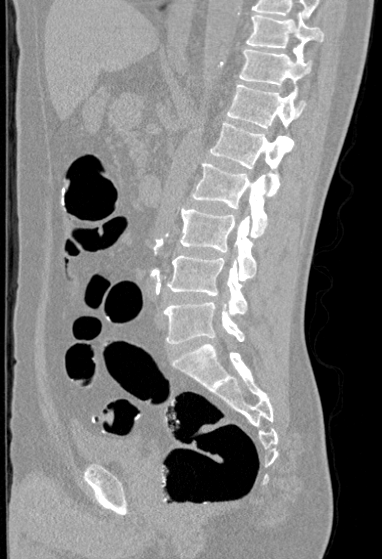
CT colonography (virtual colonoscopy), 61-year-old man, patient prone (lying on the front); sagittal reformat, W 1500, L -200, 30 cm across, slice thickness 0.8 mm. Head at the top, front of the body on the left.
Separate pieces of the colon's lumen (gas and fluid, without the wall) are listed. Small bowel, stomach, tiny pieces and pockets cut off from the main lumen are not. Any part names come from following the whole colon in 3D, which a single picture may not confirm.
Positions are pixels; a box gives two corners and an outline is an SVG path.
The plane lies in the midline. The open lumen of the colon shows in 6 places.
Transverse colon at x1=65 y1=155 x2=116 y2=220: 3.6 cm wide, gas, with bright residue at its wall. Sigmoid colon at x1=66 y1=344 x2=94 y2=378: 2.1 cm wide, gas only. Sigmoid colon at outline M114 342H125L140 348L151 357L168 382L165 399L159 402H153L151 397L142 399L125 389L110 374L104 351Z: 3.2 cm wide, gas-filled, no fluid. Sigmoid colon at outline M120 399L127 400L138 411L132 419L133 422L130 429L125 434L111 432L106 430L104 427L105 423L109 427H111L115 418L113 408L108 407V405L111 402H115Z: 1.6 cm wide, gas-filled; some tagged residue lies along the wall. Sigmoid colon at x1=105 y1=282 x2=141 y2=321: 2.7 cm wide, filled with gas. Rectum near the sigmoid colon at x1=164 y1=392 x2=258 y2=502: 3.7 cm wide, gas, with bright residue at its wall.